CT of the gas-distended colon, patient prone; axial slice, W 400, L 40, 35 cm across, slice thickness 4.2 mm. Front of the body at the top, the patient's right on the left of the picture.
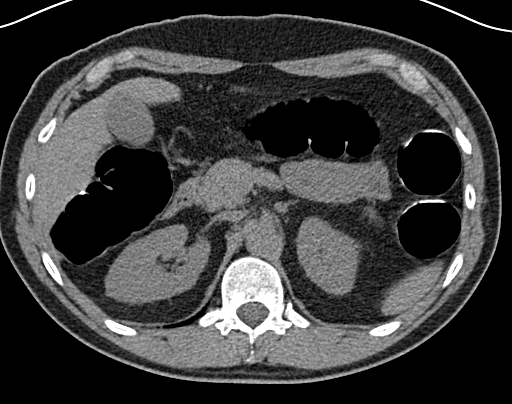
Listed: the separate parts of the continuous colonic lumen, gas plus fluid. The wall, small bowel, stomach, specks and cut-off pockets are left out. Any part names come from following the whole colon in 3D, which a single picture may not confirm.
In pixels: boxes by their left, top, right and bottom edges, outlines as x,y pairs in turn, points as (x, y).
Height: about 15 cm above the top of the iliac crests. Colon lumen: 4 pieces.
Transverse colon running into the hepatic flexure, on the patient's right, at outline (113,149,161,157,168,171,170,193,161,209,143,226,131,229,87,259,73,261,56,245,53,231,62,215,67,220,71,218,66,208,76,197,91,195,88,188,92,184,114,191,114,186,102,179,114,173,118,164,98,172,100,160): 3.8 cm wide, no fluid. Transverse colon, on the patient's left, at (l=258, t=100, r=375, b=156): 3.0 cm wide, filled with gas. Transverse colon, on the patient's left, at (l=400, t=129, r=459, b=193): 3.9 cm wide, a little fluid, contrast-tagged, about 300 HU, up to 3 mm deep, fluid at (l=425, t=129, r=441, b=133). Descending colon, on the patient's left, at (l=400, t=204, r=459, b=255): 3.5 cm wide, gas-filled; some tagged residue lies along the wall.